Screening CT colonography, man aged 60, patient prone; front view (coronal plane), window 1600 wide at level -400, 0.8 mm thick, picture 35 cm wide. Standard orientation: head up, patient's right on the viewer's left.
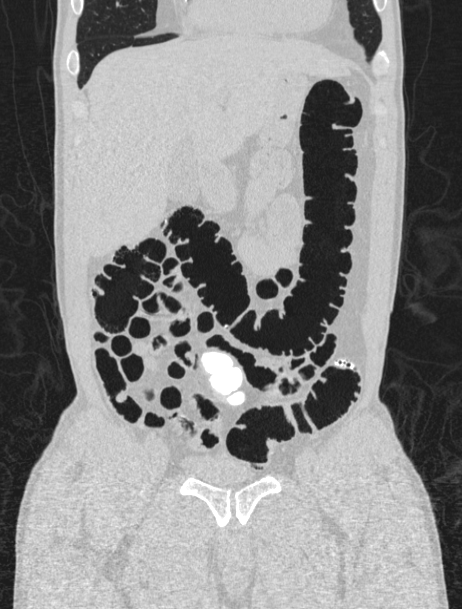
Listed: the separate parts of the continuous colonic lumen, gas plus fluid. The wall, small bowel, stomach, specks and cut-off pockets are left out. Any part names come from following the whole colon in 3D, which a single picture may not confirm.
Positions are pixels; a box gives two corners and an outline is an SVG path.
The open lumen of the colon shows in 8 places.
Colon, on the patient's right, at outline M149 238L159 240L165 248L160 261L151 258L144 260L158 266L159 275L156 280L144 273L138 275L153 288L144 297L132 295L137 301L136 310L128 317L122 330L110 332L96 317L97 296L93 292L103 296L105 291L98 284L100 281L95 279L102 275L111 280L112 276L105 272V266L126 267L114 259L120 256L116 252L120 254L122 247L135 250Z: 2.6 cm wide, almost all gas. Colon, near the midline, at outline M183 207L200 212L199 228L205 222L216 224L218 230L213 234V242L218 243L221 237L227 240L230 254L235 257L230 264H240L249 301L230 323L222 324L216 316L218 311L213 310L214 304L207 306L202 301L204 297L198 291L206 282L194 287L190 277L182 272L181 266L192 264L193 258L190 255L181 259L175 248L188 244L190 239L178 236L175 243L171 242V228L164 234L169 219Z: 3.0 cm wide, no fluid. Colon, near the midline, at x1=202 y1=353 x2=241 y2=393: 1.9 cm wide, fluid-filled, almost no gas, tagged (1270 HU). Colon, near the midline, at outline M263 406H280L285 420L293 427V435L279 441L275 437L267 436L264 441L267 449L265 461H250L231 454L227 446V436L231 429L237 428L241 431L245 429L247 425L237 421L246 412L253 408L260 411Z: 2.4 cm wide, gas only. Colon, near the midline, at x1=228 y1=393 x2=243 y2=403: 0.8 cm wide, fluid-filled, almost no gas, contrast-tagged, about 1140 HU. Colon, on the patient's left, at outline M325 80L343 88L345 105L357 99L361 108L355 125H330L351 130L343 136L351 137L352 145L341 149L356 156L354 173L343 174L355 186L354 200L346 202L354 218L343 225L351 240L339 249L349 254L350 267L338 272L345 279L338 286L342 302H328L337 313L330 323L324 317L319 322L325 328L321 339L309 335L312 348L298 355L291 348L287 355L273 354L230 331L249 311L255 314L254 331L268 312L283 319L284 300L306 280L300 257L304 227L313 223L305 216V203L313 196L305 193L300 127L309 92Z: 3.3 cm wide, gas-filled, no fluid. Colon, on the patient's left, at x1=292 y1=404 x2=310 y2=432: 0.7 cm wide, gas-filled, no fluid. Colon, on the patient's left, at outline M330 366L336 370H349L356 373L359 378L356 382L359 391L353 392L356 398L349 400L346 411L318 428L308 414L305 404L309 394L314 400L317 399L313 385L317 381L323 384L327 381L328 379L322 376V373Z: 2.5 cm wide, gas, with bright residue at its wall.